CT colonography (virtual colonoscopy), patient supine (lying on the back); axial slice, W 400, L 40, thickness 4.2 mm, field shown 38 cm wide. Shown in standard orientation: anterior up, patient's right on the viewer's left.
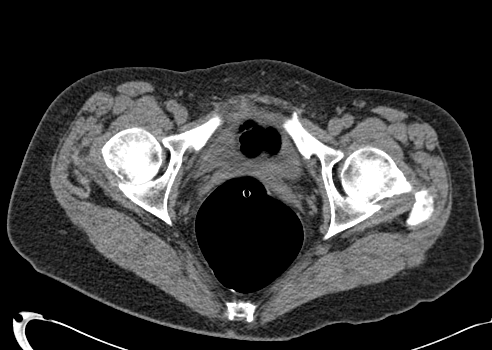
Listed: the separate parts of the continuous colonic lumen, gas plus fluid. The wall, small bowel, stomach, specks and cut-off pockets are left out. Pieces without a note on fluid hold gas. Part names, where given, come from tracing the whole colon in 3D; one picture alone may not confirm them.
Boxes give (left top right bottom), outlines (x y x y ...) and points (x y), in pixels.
The slice lies about 13 cm below the iliac crests. Colon lumen: 2 pieces.
1. Rectum, across the midline: (196 180 302 291); 7.1 cm wide.
2. Sigmoid colon, near the midline: (240 129 262 153); 1.5 cm wide.